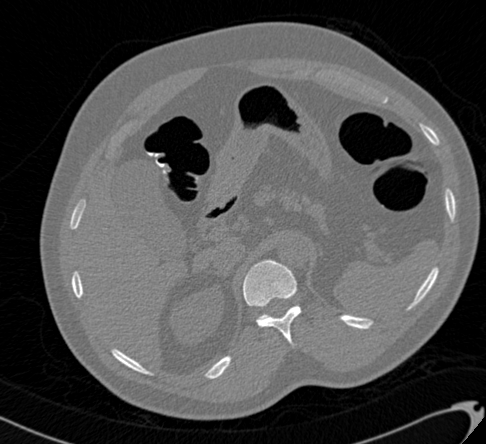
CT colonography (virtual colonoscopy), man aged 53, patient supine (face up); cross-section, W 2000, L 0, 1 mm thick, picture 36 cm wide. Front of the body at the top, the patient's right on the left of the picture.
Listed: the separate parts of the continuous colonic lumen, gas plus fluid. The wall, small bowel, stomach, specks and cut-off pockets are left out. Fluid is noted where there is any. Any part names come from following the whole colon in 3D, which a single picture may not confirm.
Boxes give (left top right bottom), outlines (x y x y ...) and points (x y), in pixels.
The slice lies about 16 cm above the top of the iliac crests. The open lumen of the colon shows in 3 places.
Transverse colon, on the patient's right, at outline (176 117 185 117 195 124 201 136 192 142 203 147 208 155 208 166 203 173 188 170 184 172 193 178 195 185 185 187 196 191 189 200 182 199 170 186 169 173 172 168 169 164 158 164 158 159 163 158 166 153 162 151 158 156 151 156 145 147 148 137): 2.6 cm wide, under 5% fluid, tagged bright, near 540 HU, up to 4 mm deep, fluid at (147 151 161 156). Left colic (splenic) flexure, on the patient's left, at (339 113 411 163): 3.3 cm wide. Left colic (splenic) flexure, on the patient's left, at (374 167 426 210): 3.1 cm wide.